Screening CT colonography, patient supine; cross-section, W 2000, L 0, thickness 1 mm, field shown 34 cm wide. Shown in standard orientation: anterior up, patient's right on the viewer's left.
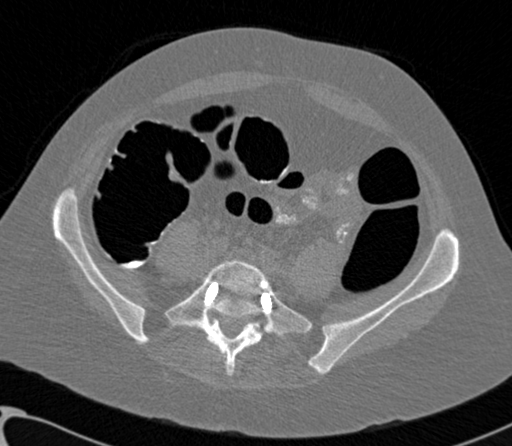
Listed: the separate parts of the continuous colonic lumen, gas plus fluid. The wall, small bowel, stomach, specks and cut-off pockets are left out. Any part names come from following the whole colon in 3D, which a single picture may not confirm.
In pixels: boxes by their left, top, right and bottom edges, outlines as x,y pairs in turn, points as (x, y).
Level: about 2 cm below the iliac crests. Colon lumen: 7 pieces.
Colonic loop, on the patient's right, at outline (142,122,189,133,205,145,209,160,203,172,190,181,176,168,172,152,166,150,167,178,187,190,187,204,166,223,156,239,142,244,147,251,144,258,117,262,100,242,93,216,94,199,102,197,99,184,106,169,114,169,113,156,127,156,118,150,121,140,128,131,136,133,136,126): 4.9 cm wide, gas, with bright residue at its wall. Colonic loop, near the midline, at outline (210,107,219,107,224,111,227,107,230,107,232,113,230,115,225,114,212,130,197,130,192,124,192,118): 1.3 cm wide, filled with gas. Colonic loop, near the midline, at (l=216, t=163, r=231, b=176): 0.8 cm wide, no fluid. Colonic loop, near the midline, at (l=217, t=125, r=231, b=149): 0.8 cm wide, gas-filled, no fluid. Colonic loop, near the midline, at (l=235, t=118, r=288, b=179): 3.2 cm wide, gas, with bright residue at its wall. Colonic loop, on the patient's left, at (l=342, t=206, r=418, b=291): 3.8 cm wide, no fluid. Colonic loop, on the patient's left, at (l=359, t=148, r=418, b=203): 3.4 cm wide, filled with gas.